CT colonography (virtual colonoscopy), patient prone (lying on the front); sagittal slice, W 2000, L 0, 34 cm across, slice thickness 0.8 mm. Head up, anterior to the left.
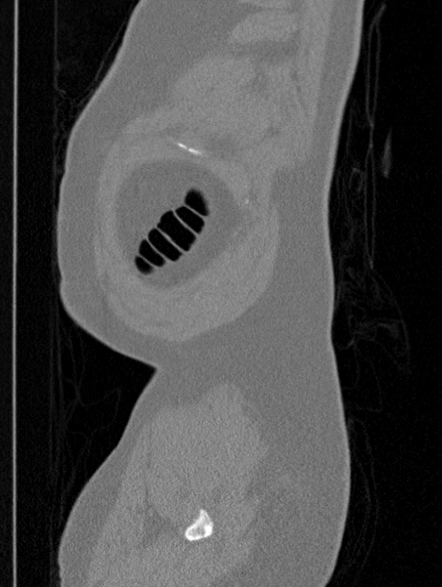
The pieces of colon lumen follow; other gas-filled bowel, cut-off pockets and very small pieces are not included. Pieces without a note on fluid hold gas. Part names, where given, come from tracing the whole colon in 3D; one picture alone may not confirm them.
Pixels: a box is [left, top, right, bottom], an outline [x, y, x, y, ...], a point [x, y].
The plane lies 15 cm right of the midline. Colon lumen: 6 pieces.
Cecum-ascending junction at [136, 257, 150, 270]: 0.7 cm wide. Cecum-ascending junction at outline [143, 241, 145, 241, 152, 250, 162, 258, 161, 264, 155, 264, 140, 253, 140, 246]: 0.9 cm wide. Ascending colon near the cecum at outline [153, 229, 156, 229, 180, 253, 177, 258, 172, 259, 168, 257, 150, 241, 149, 234]: 1.0 cm wide. Ascending colon near the cecum at outline [170, 211, 174, 217, 194, 237, 186, 250, 177, 244, 168, 234, 158, 226, 162, 216]: 1.4 cm wide. Ascending colon at outline [181, 207, 185, 207, 202, 220, 203, 222, 198, 232, 195, 231, 179, 216, 176, 210]: 1.0 cm wide. Ascending colon at outline [191, 192, 196, 193, 201, 197, 202, 202, 204, 204, 205, 214, 200, 213, 186, 203, 186, 197]: 1.1 cm wide.